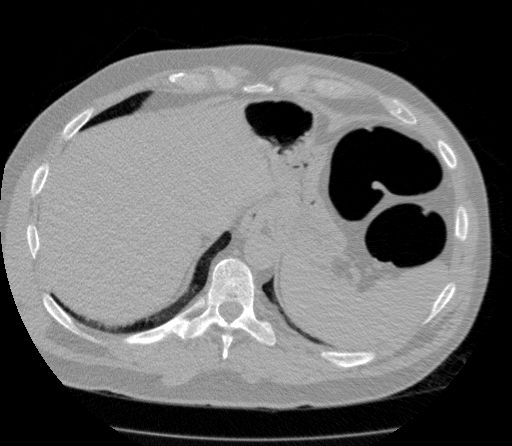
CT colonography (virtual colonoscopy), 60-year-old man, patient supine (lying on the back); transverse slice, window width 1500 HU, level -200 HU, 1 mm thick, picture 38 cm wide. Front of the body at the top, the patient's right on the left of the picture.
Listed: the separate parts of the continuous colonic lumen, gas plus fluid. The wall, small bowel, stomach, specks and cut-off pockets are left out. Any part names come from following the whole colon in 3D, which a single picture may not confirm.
In pixels: boxes by their left, top, right and bottom edges, outlines as x,y pairs in turn, points as (x, y).
Level: about 20 cm above the top of the iliac crests. The open lumen of the colon shows in 2 places.
1. Splenic flexure running into the transverse colon, on the patient's left: (l=329, t=127, r=441, b=219); 4.0 cm wide; gas only.
2. Descending colon near the splenic flexure, on the patient's left: (l=366, t=204, r=445, b=266); 4.2 cm wide; filled with gas.